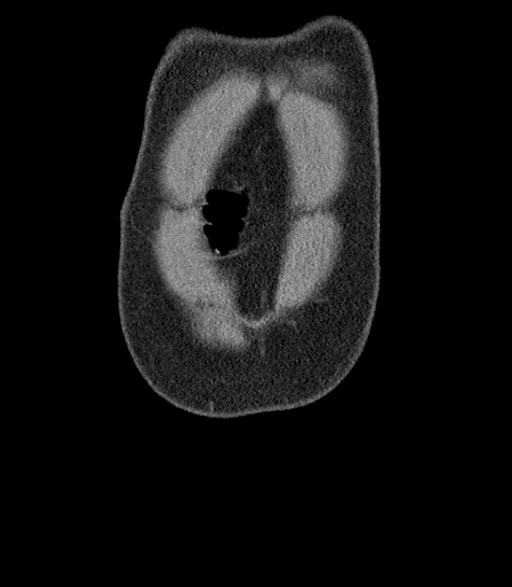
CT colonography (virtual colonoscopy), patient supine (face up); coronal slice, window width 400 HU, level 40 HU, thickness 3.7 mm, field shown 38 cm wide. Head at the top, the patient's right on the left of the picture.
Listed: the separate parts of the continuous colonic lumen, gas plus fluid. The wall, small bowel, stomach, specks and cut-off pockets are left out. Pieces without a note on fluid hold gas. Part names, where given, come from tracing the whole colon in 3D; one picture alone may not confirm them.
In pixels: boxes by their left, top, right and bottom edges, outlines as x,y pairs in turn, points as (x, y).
Colon lumen: one piece.
1. Transverse colon, near the midline: (l=208, t=194, r=240, b=241); 1.9 cm wide.